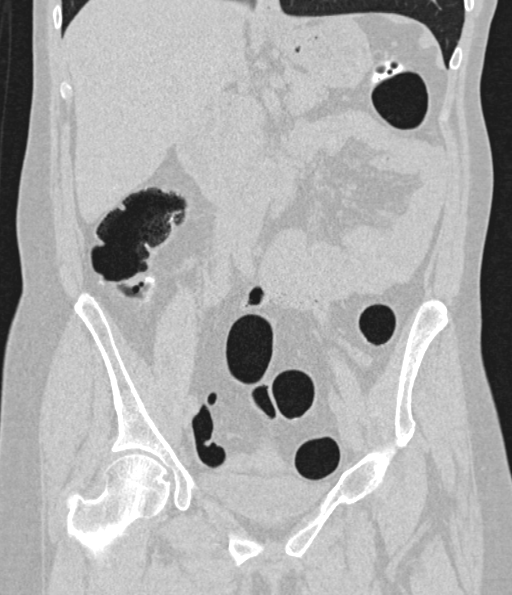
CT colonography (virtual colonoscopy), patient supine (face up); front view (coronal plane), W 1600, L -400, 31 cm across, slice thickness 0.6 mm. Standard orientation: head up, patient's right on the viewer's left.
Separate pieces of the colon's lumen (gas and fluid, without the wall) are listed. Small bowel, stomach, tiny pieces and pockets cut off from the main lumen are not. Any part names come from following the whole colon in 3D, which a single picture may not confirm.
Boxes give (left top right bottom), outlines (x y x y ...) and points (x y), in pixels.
The open lumen of the colon shows in 6 places.
| Part | Side | Place | Width | Content |
| --- | --- | --- | --- | --- |
| hepatic flexure running into the ascending colon | on the patient's right | outline (143 190 153 193 160 190 162 196 177 197 183 201 183 208 178 211 182 213 177 217 178 212 170 215 172 221 168 228 170 221 166 214 163 215 161 221 166 231 156 239 152 236 154 245 148 241 139 242 147 252 139 260 146 265 144 270 118 280 106 279 93 266 94 248 106 243 97 231 108 214 117 209 124 211 126 198) | 2.4 cm | a trace of fluid |
| sigmoid colon | near the midline | (227 315 271 383) | 2.8 cm | no fluid |
| sigmoid colon | on the patient's left | (273 370 313 417) | 2.4 cm | gas only |
| sigmoid colon | on the patient's left | (296 437 338 478) | 2.3 cm | gas-filled, no fluid |
| junction of the sigmoid and descending colon | on the patient's left | (360 305 394 343) | 2.1 cm | gas only |
| descending colon near the left colic (splenic) flexure | on the patient's left | (372 72 426 128) | 3.0 cm | gas, with bright residue at its wall |